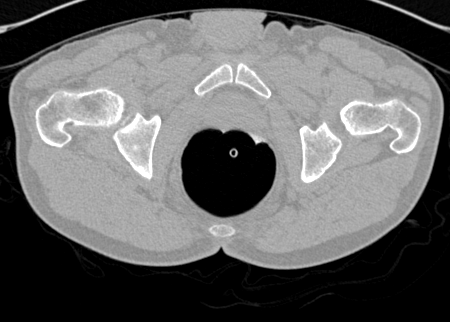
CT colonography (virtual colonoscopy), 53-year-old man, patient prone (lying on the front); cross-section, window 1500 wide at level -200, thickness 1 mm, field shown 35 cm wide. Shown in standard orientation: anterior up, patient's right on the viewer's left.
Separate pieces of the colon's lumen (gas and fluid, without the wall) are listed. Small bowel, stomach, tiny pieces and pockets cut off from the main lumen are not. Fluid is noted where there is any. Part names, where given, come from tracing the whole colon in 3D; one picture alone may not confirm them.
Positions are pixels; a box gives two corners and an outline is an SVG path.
The slice lies about 15 cm below the iliac crests. One piece of colon lumen.
1. Rectum, across the midline: x1=182 y1=130 x2=275 y2=216; 6.4 cm wide; gas, with bright residue at its wall.